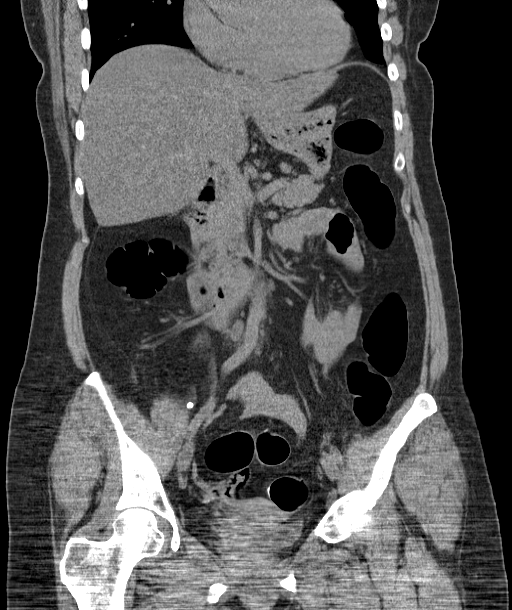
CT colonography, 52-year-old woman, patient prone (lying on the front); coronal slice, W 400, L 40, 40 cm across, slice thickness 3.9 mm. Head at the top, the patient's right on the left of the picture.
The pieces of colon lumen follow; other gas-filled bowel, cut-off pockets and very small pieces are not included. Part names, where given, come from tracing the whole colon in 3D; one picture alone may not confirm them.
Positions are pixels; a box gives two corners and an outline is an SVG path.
8 separate pieces of colon lumen.
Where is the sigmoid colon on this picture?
Near the midline, x1=207 y1=433 x2=252 y2=470, 2.6 cm wide, no fluid; on the patient's left, x1=258 y1=436 x2=288 y2=463, 2.1 cm wide, no fluid; on the patient's left, x1=270 y1=479 x2=296 y2=508, 2.0 cm wide, gas only.
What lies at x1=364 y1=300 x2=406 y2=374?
Transverse colon, 3.2 cm wide, gas-filled, no fluid.
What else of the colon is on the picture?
Right colic (hepatic) flexure, on the patient's right, x1=108 y1=244 x2=173 y2=297, 2.7 cm wide, no fluid.
Left colic (splenic) flexure, on the patient's left, x1=335 y1=121 x2=381 y2=149, 2.2 cm wide, gas only.
Transverse colon near the left colic (splenic) flexure, on the patient's left, outline M353 167L367 169L390 194L394 211L392 226L390 234L383 241H377L370 235L367 229L369 226L351 203L345 189L346 175Z, 2.9 cm wide, no fluid.
Sigmoid-descending junction, on the patient's left, outline M355 364L362 366L365 374L381 378L388 387L389 395L382 406V410L369 422L363 420L355 410L356 399H363L369 395L351 390L349 373Z, 1.7 cm wide, no fluid.